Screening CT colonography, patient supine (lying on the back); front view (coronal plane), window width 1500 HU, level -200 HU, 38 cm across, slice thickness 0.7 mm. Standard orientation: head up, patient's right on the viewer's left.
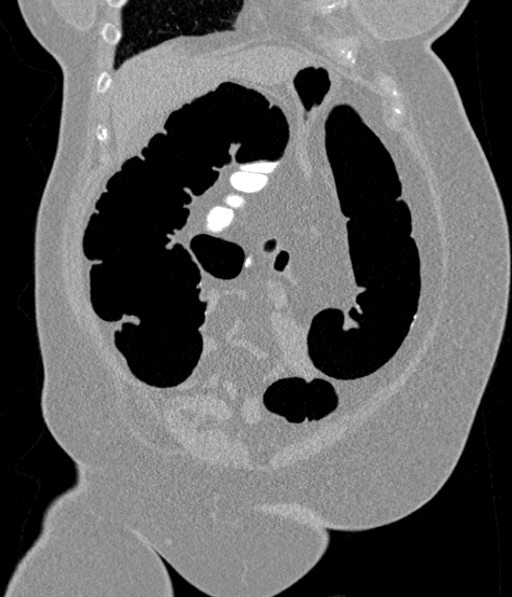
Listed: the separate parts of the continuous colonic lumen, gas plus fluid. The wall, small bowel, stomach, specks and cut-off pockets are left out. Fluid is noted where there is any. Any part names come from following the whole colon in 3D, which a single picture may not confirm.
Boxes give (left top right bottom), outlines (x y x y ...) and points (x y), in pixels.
The open lumen of the colon shows in 7 places.
Loop of colon, across the midline, at outline (227 82 257 92 268 109 278 108 288 137 275 160 239 162 242 144 231 141 230 160 211 167 218 174 209 187 198 195 182 188 190 197 182 205 188 215 180 229 165 234 164 248 180 245 199 270 195 288 205 303 197 328 201 351 181 382 151 385 132 372 115 342 123 323 138 325 140 318 123 313 106 320 93 307 91 269 103 261 85 254 85 231 93 213 100 212 96 204 108 192 108 181 128 159 145 160 142 150 155 135 167 135 170 114): 5.7 cm wide. Loop of colon, near the midline, at (190 234 244 278): 2.7 cm wide. Loop of colon, near the midline, at (207 207 232 231): 1.6 cm wide, fluid-filled, almost no gas, tagged (1320 HU). Loop of colon, near the midline, at (227 196 242 206): 0.8 cm wide, filled with fluid, tagged (820 HU). Loop of colon, near the midline, at (230 163 277 192): 2.0 cm wide, filled with fluid, contrast-tagged, about 1100 HU. Loop of colon, on the patient's left, at (264 377 336 423): 3.0 cm wide. Loop of colon, on the patient's left, at outline (338 106 350 107 389 154 400 183 400 194 394 199 402 200 409 211 408 235 414 241 419 263 416 310 402 341 378 368 353 378 337 378 317 368 308 345 312 320 325 309 341 311 343 331 358 329 360 325 349 311 354 308 359 315 363 314 357 296 367 289 356 281 347 226 351 219 341 210 326 149 326 121): 4.9 cm wide.